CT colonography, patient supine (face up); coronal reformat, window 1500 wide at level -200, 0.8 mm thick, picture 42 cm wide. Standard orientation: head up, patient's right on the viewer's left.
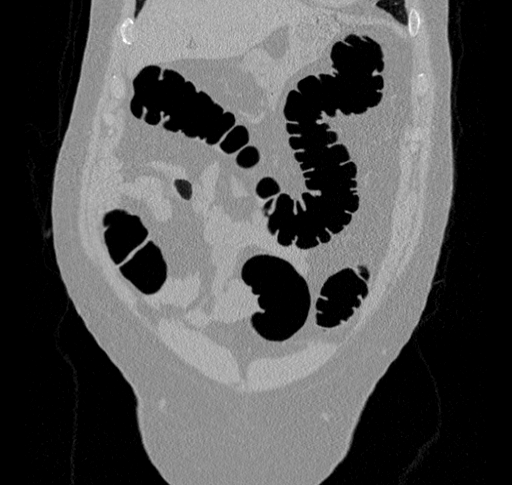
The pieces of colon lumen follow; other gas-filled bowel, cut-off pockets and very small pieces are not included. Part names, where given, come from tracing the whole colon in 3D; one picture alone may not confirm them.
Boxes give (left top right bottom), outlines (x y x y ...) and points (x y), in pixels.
The open lumen of the colon shows in 9 places.
1. Cecum, on the patient's right: outline (116 210 137 217 147 233 141 242 120 262 115 262 111 257 105 237 105 232 110 225 104 223 106 215); 2.8 cm wide; gas only.
2. Cecum, on the patient's right: outline (149 242 159 250 165 263 165 277 158 289 151 293 145 293 123 274 120 267 130 261); 3.1 cm wide; no fluid.
3. Transverse colon running into the right colic (hepatic) flexure, on the patient's right: outline (148 66 159 68 159 81 164 78 165 70 176 72 185 83 191 83 196 93 204 93 218 105 223 114 232 114 233 124 212 143 206 137 188 136 180 128 176 131 167 129 164 125 170 115 164 115 163 110 159 111 155 124 146 121 148 109 145 105 141 106 137 117 131 109 135 95 133 82); 3.4 cm wide; gas only.
4. Transverse colon, near the midline: (221 126 247 152); 1.5 cm wide; no fluid.
5. Transverse colon, near the midline: (237 146 257 167); 1.5 cm wide; gas only.
6. Sigmoid colon, near the midline: (242 256 309 340); 3.9 cm wide; filled with gas.
7. Transverse colon, near the midline: (257 178 278 197); 1.4 cm wide; no fluid.
8. Left colic (splenic) flexure running into the transverse colon, on the patient's left: outline (350 35 379 46 382 68 370 74 381 77 382 87 375 90 381 96 361 112 337 107 329 115 321 109 314 122 335 134 325 146 344 147 348 158 338 165 354 164 355 186 348 188 355 191 357 208 343 210 350 219 337 232 324 227 327 241 316 235 317 244 301 248 295 234 282 244 280 230 269 227 280 195 292 200 295 216 297 202 307 210 303 193 322 194 306 184 311 178 304 174 315 168 303 170 295 156 305 149 290 144 302 135 287 130 288 123 299 124 285 115 287 98 291 91 301 93 298 83 308 76 335 77 333 46 352 47 345 41); 3.6 cm wide; gas-filled, no fluid.
9. Sigmoid colon, on the patient's left: outline (347 268 351 269 363 281 366 288 365 295 363 297 360 293 356 295 358 305 354 304 350 307 352 312 346 319 340 318 338 323 332 326 318 324 317 313 322 314 323 311 317 308 316 303 318 299 329 300 327 296 321 294 324 284 329 277); 2.6 cm wide; gas-filled, no fluid.